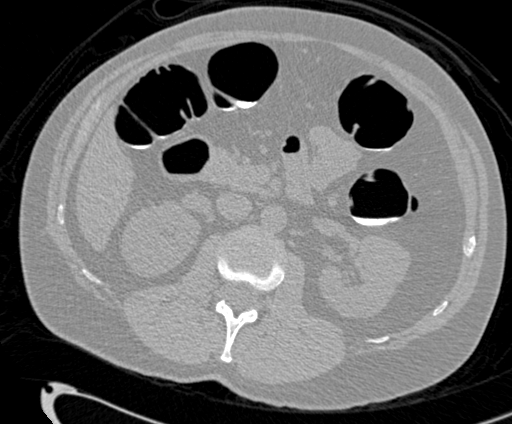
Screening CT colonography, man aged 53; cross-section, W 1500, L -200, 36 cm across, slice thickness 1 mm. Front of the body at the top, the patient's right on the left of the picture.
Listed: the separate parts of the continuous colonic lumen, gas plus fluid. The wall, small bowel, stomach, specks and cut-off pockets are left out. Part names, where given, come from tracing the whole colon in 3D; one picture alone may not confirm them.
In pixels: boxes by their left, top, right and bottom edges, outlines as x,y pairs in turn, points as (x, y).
Position: supine (lying on the back), as the fluid layers on the posterior side.
Height: about 9 cm above the iliac crests. The open lumen of the colon shows in 5 places.
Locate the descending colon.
On the patient's left, (l=350, t=169, r=407, b=225), 3.0 cm wide, fluid fills about 15%, tagged (1010 HU), up to 8 mm deep, fluid at (l=354, t=215, r=399, b=225).
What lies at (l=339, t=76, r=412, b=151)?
Transverse colon, 3.5 cm wide, a trace of fluid.
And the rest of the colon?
Ascending colon near the right colic (hepatic) flexure, on the patient's right, outline (120,106,122,106,134,120,147,131,151,138,150,142,131,143,121,138,116,128,116,118,119,113), 1.6 cm wide, gas-filled; some tagged residue lies along the wall.
Right colic (hepatic) flexure running into the ascending colon, on the patient's right, outline (169,65,180,66,196,77,206,108,197,116,190,99,186,97,190,117,180,108,178,113,184,120,181,127,158,134,131,110,124,99,150,71,154,70,159,75,159,68,170,71), 3.4 cm wide, gas-filled, no fluid.
Transverse colon near the right colic (hepatic) flexure, near the midline, (l=208, t=43, r=277, b=110), 3.9 cm wide, about 5% fluid, tagged bright, near 950 HU, fluid at (l=223, t=98, r=255, b=110).